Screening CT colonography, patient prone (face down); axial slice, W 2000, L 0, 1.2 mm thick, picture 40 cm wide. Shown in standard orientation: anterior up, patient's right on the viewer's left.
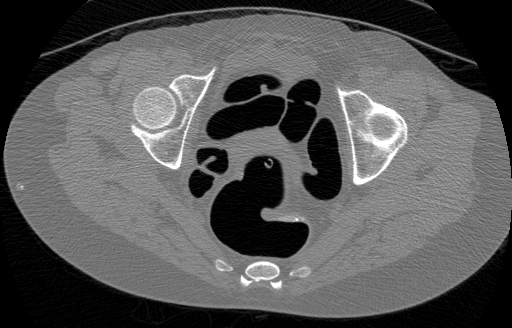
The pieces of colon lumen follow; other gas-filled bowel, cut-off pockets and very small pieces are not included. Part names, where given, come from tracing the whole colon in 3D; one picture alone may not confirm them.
Pixels: a box is [left, top, right, bottom], an outline [x, y, x, y, ...], a point [x, y].
Level: about 10 cm below the top of the iliac crests. The open lumen of the colon shows in 2 places.
1. Rectum near the sigmoid colon, near the midline: outline [265, 156, 279, 163, 282, 194, 276, 205, 259, 210, 260, 217, 266, 222, 307, 226, 303, 244, 288, 256, 241, 253, 220, 240, 211, 225, 212, 207, 221, 190, 233, 181, 240, 182, 247, 164]; 3.9 cm wide; gas-filled; some tagged residue lies along the wall.
2. Sigmoid colon, on the patient's left: [303, 119, 341, 199]; 2.1 cm wide; filled with gas.
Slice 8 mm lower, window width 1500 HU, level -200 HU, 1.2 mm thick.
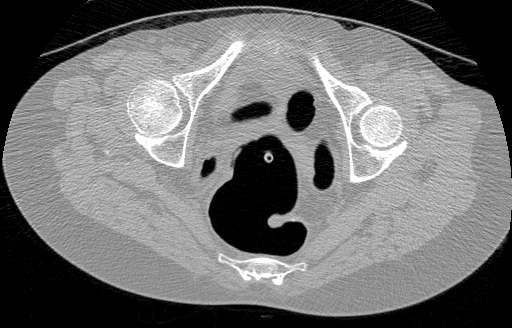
2 separate pieces of colon lumen.
1. Rectum near the sigmoid colon, near the midline: outline [267, 136, 276, 138, 292, 159, 296, 198, 288, 211, 273, 212, 266, 223, 275, 229, 297, 222, 306, 231, 300, 246, 285, 255, 239, 249, 221, 237, 209, 215, 214, 195, 234, 175, 242, 147]; 4.9 cm wide; filled with gas.
2. Sigmoid colon, on the patient's left: [314, 145, 333, 188]; 1.4 cm wide; gas only.
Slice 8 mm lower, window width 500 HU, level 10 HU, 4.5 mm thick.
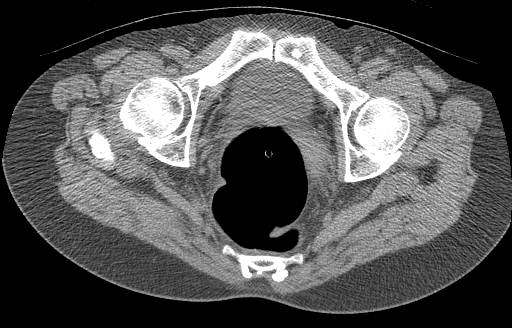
The open lumen of the colon shows in one place.
1. Rectum near the sigmoid colon, near the midline: [214, 128, 305, 249]; 6.1 cm wide; filled with gas.